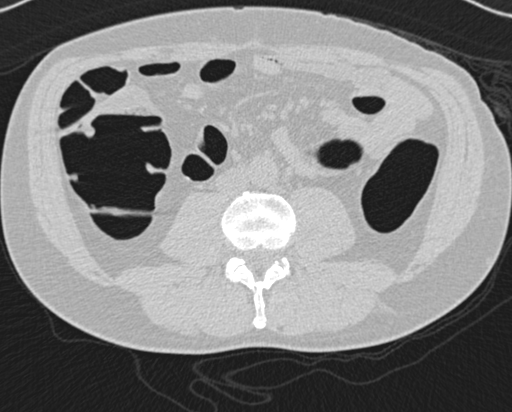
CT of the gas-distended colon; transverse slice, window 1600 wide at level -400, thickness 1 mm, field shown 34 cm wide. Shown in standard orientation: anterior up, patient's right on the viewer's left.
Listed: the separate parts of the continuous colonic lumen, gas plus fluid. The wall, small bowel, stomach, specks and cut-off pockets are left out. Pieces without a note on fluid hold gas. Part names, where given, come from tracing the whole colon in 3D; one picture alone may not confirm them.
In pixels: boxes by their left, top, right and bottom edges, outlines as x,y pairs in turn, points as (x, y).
The fluid lies against the front wall of the bowel, so the patient is prone (lying on the front).
Height: about 3 cm above the iliac crests. 4 separate pieces of colon lumen.
1. Cecum near the ascending colon, on the patient's right: (l=60, t=86, r=170, b=210); 4.5 cm wide; 15% of it is fluid, not tagged, about 20 HU, up to 22 mm deep, fluid at (l=88, t=86, r=159, b=118).
2. Ascending colon near the cecum, on the patient's right: (l=91, t=214, r=150, b=238); 1.4 cm wide.
3. Sigmoid colon, on the patient's left: (l=319, t=141, r=360, b=167); 1.8 cm wide.
4. Descending colon, on the patient's left: outline (406,140,435,147,434,169,410,214,394,229,379,231,366,219,363,190,384,160); 3.5 cm wide.